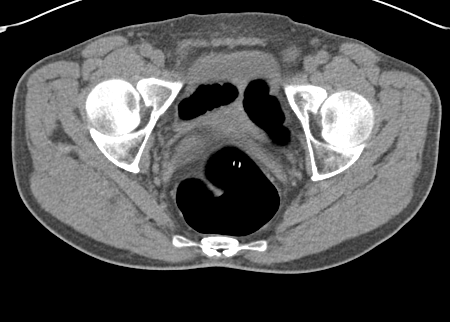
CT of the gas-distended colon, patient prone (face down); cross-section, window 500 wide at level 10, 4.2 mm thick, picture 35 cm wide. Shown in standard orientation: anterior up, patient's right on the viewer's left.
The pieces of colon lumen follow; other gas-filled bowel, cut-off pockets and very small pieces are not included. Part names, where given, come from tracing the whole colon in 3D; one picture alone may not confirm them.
Boxes give (left top right bottom), outlines (x y x y ...) and points (x y), in pixels.
Height: about 12 cm below the top of the iliac crests. 2 separate pieces of colon lumen.
1. Rectum, across the midline: outline (228 151 241 154 255 166 274 188 277 207 266 221 248 233 200 231 186 220 178 204 178 191 183 183 194 181 211 200 223 196 228 188 217 182 210 171 218 156); 3.9 cm wide; gas-filled, no fluid.
2. Sigmoid colon, on the patient's left: outline (256 82 263 85 266 94 276 103 281 115 281 121 278 125 283 131 283 134 272 132 253 119 246 110 244 102 246 92 248 88); 2.2 cm wide; gas-filled, no fluid.
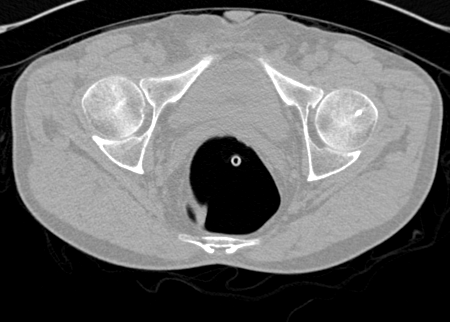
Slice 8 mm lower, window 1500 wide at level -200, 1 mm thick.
One piece of colon lumen.
1. Rectum, near the midline: (190 137 279 233); 5.5 cm wide; no fluid.
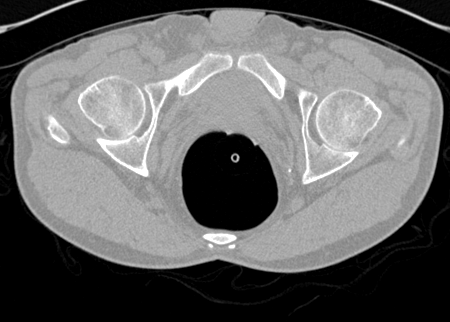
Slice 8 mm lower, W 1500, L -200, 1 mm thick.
One piece of colon lumen.
1. Rectum, across the midline: (182 132 277 229); 7.1 cm wide; no fluid.